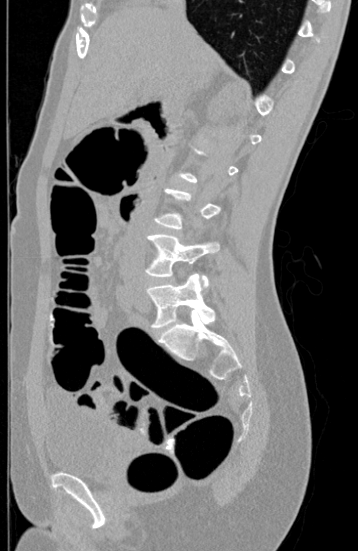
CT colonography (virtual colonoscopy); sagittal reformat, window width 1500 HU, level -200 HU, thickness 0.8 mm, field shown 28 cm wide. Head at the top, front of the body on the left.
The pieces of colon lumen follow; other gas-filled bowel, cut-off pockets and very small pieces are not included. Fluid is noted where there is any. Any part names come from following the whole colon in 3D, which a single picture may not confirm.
Boxes give (left top right bottom), outlines (x y x y ...) and points (x y), in pixels.
The fluid lies against the anterior wall of the bowel, so the patient is prone (lying on the front).
The plane lies 2 cm right of the midline. The open lumen of the colon shows in 10 places.
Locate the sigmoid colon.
Outline (129 328 141 330 173 361 207 380 217 395 215 403 201 411 185 408 159 395 134 376 122 364 117 351 118 336), 3.0 cm wide.
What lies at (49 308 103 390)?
Transverse colon, 2.9 cm wide, a little fluid, contrast-tagged, about 270 HU, up to 5 mm deep, fluid at (50 314 55 328) and (49 336 54 343).
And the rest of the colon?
Transverse colon, (51 185 95 255), 3.5 cm wide.
Transverse colon, (55 168 72 180), 0.7 cm wide.
Transverse colon, (55 291 89 307), 1.1 cm wide.
Transverse colon, (60 271 87 290), 1.3 cm wide.
Transverse colon, (63 258 87 264), 0.4 cm wide.
Transverse colon near the right colic (hepatic) flexure, (66 127 146 195), 4.2 cm wide.
Rectum, (128 454 176 491), 2.9 cm wide.
Rectum near the sigmoid colon, (166 416 232 478), 3.8 cm wide, fluid fills about 5%, tagged bright, near 480 HU, up to 8 mm deep, fluid at (166 436 175 454).